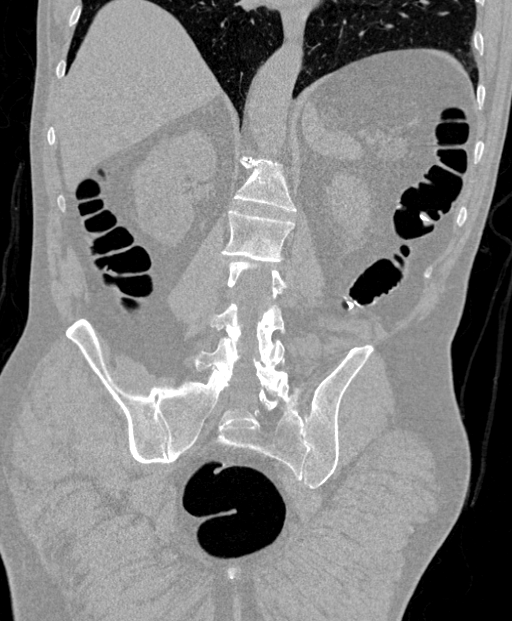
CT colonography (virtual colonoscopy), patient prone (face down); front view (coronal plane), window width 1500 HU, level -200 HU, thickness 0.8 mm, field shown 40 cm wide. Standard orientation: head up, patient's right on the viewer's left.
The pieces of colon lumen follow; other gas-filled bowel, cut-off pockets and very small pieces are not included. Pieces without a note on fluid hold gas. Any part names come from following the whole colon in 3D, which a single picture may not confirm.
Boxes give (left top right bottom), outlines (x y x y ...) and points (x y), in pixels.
The open lumen of the colon shows in 12 places.
Ascending colon, on the patient's right, at (76 179 99 198): 1.4 cm wide. Ascending colon, on the patient's right, at (79 200 102 215): 0.9 cm wide. Ascending colon, on the patient's right, at (85 210 115 231): 1.4 cm wide. Ascending colon, on the patient's right, at outline (116 227 123 227 127 231 132 237 131 243 126 246 113 248 102 253 94 252 94 249 92 247 94 245 94 242 97 239 105 236 114 230): 1.5 cm wide. Ascending colon, on the patient's right, at outline (137 246 145 251 150 262 148 269 144 271 120 273 112 270 110 267 108 269 107 263 100 267 95 262 99 258 123 253): 1.9 cm wide. Cecum-ascending junction, on the patient's right, at outline (105 274 116 279 146 275 150 279 151 290 145 295 138 296 128 294 122 291 114 282 107 282 104 277): 1.5 cm wide. Rectum near the sigmoid colon, near the midline, at (183 462 284 557): 3.7 cm wide. Descending colon, on the patient's left, at outline (382 259 389 260 397 268 400 273 399 280 386 293 383 291 379 295 374 295 369 302 359 302 350 295 350 289 370 266): 2.3 cm wide, gas-filled; some tagged residue lies along the wall. Descending colon, on the patient's left, at outline (434 165 461 179 459 192 450 202 447 211 436 211 437 219 432 218 426 210 420 210 418 217 422 225 432 225 432 229 420 236 406 239 396 230 395 212 406 209 401 203 401 198 408 189 417 190 420 183 432 183 425 175): 2.2 cm wide, gas-filled; some tagged residue lies along the wall. Descending colon, on the patient's left, at (436 123 468 143): 1.7 cm wide. Descending colon, on the patient's left, at (438 150 466 172): 1.5 cm wide. Descending colon, on the patient's left, at (442 109 464 119): 0.7 cm wide.